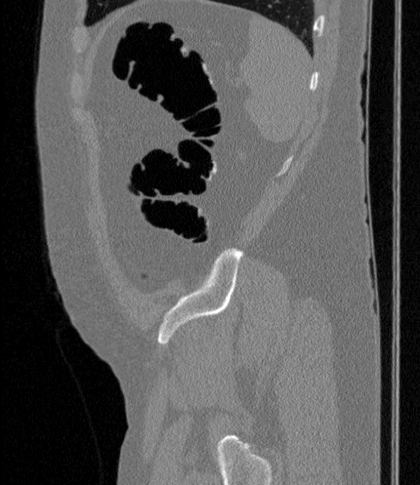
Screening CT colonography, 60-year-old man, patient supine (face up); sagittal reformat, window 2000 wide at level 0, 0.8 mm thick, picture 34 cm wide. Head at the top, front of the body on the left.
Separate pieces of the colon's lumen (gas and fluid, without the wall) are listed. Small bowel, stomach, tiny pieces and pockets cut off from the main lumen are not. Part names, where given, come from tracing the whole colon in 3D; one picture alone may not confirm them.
Boxes give (left top right bottom), outlines (x y x y ...) and points (x y), in pixels.
The plane lies 11 cm left of the midline. The open lumen of the colon shows in 3 places.
1. Descending colon running into the splenic flexure: outline (139 22 147 23 148 29 161 22 169 25 172 32 168 39 182 42 181 56 188 58 192 51 198 55 215 100 194 115 217 109 219 122 213 126 219 127 216 133 194 136 197 132 186 129 182 123 189 115 176 119 161 104 162 94 152 100 140 93 141 83 131 87 129 79 135 60 128 61 123 79 116 75 113 63 118 45 127 29); 4.0 cm wide; gas-filled; some tagged residue lies along the wall.
2. Descending colon: outline (187 140 199 144 215 164 215 172 208 172 210 177 199 176 204 190 164 194 152 187 155 194 147 195 132 189 134 167 138 164 144 171 142 160 153 150 170 154 178 167 189 169 190 163 179 153 179 143); 2.7 cm wide; a little fluid, tagged (410 HU), up to 7 mm deep, fluid at (208 161 216 172).
3. Descending colon: outline (146 199 150 200 151 205 156 200 170 201 175 205 184 202 199 209 201 213 196 216 198 219 201 217 203 219 204 230 201 233 205 235 205 239 194 241 198 238 197 236 185 237 182 231 178 233 173 228 158 226 147 220 146 213 142 211 143 201); 2.3 cm wide; a trace of fluid.